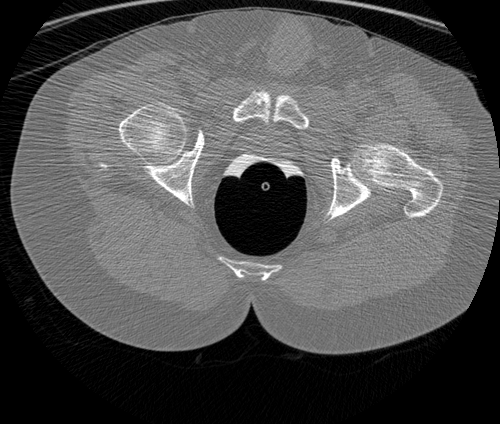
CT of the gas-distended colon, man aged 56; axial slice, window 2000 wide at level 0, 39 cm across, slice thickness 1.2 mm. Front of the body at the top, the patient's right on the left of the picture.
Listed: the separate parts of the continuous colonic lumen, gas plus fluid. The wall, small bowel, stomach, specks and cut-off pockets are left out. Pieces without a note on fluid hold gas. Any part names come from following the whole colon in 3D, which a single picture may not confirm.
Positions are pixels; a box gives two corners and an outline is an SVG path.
Position: prone (lying on the front), as the fluid layers on the front side.
The slice lies about 15 cm below the top of the iliac crests. One piece of colon lumen.
1. Rectum, near the midline: x1=215 y1=155 x2=306 y2=255; 7.0 cm wide; 10% of it is fluid, contrast-tagged, about 660 HU, fluid at outline M241 155L246 157L249 155L254 157L265 156L273 161L288 162L297 167L301 172V175H295L286 178L283 172L276 165L267 162H257L256 164H252L246 168L239 179L235 176L225 177L224 173L231 162Z.